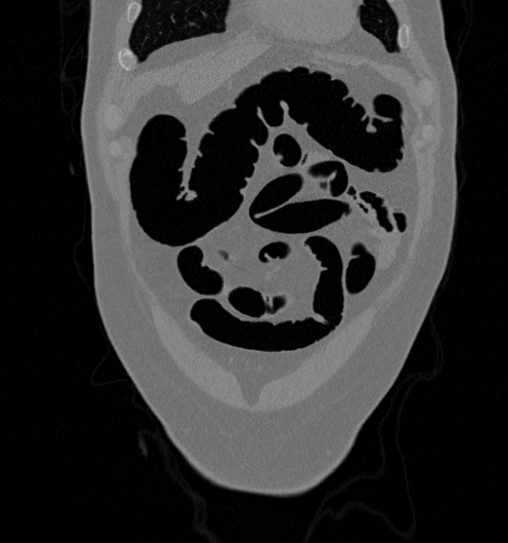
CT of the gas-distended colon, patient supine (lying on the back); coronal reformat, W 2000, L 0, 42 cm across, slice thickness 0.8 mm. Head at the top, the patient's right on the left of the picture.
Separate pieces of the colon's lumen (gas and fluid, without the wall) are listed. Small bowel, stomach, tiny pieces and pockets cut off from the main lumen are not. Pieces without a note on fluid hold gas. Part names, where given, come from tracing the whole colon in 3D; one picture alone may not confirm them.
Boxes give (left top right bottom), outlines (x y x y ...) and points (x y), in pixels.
The open lumen of the colon shows in one place.
1. Transverse colon near the right colic (hepatic) flexure, across the midline: outline (298 67 342 82 347 93 341 99 351 97 351 107 363 108 360 120 368 119 367 133 377 131 374 119 393 120 377 113 375 98 398 101 402 145 396 166 367 171 310 135 309 124 291 117 285 100 278 101 282 121 276 126 257 105 267 135 261 144 249 138 257 158 252 173 243 177 237 209 185 244 151 237 139 223 130 181 149 120 166 115 183 126 178 137 186 152 177 169 183 189 175 199 186 194 183 199 192 201 198 196 189 188 192 169 203 155 202 138 214 134 214 119 235 109 236 99 265 77); 4.2 cm wide.